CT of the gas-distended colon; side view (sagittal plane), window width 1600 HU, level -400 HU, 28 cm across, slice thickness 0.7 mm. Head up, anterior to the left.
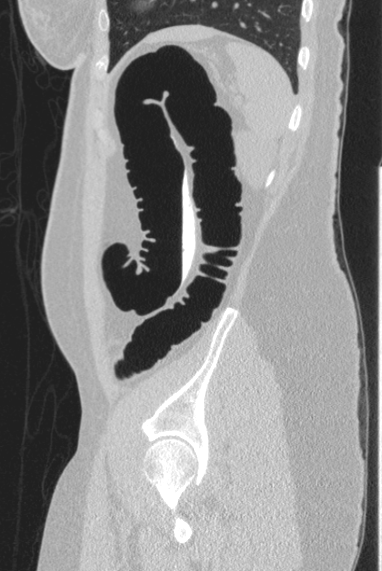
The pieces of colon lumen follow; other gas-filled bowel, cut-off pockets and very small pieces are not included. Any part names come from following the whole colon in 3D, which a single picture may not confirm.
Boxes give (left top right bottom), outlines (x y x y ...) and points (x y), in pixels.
Position: supine (lying on the back), as the fluid layers on the back side.
The plane lies 8 cm left of the midline. Colon lumen: 3 pieces.
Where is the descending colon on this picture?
Stretch from the descending colon to the transverse colon, outline (171 45 203 69 215 94 212 105 229 117 240 233 234 246 204 241 201 208 193 196 195 147 171 119 167 89 159 100 144 98 143 105 161 109 186 172 194 250 184 280 162 305 141 315 120 308 104 278 103 257 115 243 127 251 121 267 134 261 138 276 150 270 140 254 149 251 143 241 156 241 142 228 144 209 138 203 143 198 136 197 137 186 128 178 116 90 132 61), 3.9 cm wide, about 5% fluid, tagged bright, near 620 HU, up to 10 mm deep, fluid at (181 170 194 280); descending colon near the sigmoid colon, outline (198 276 224 286 209 318 201 320 199 328 181 341 171 344 165 355 146 369 120 377 116 366 125 359 124 352 136 328 160 312 173 309 177 303 185 305 183 298 190 296 187 289), 2.8 cm wide, gas-filled, no fluid; outline (222 250 235 251 234 255 224 256 230 262 229 265 217 263 214 263 212 265 225 271 226 274 223 278 212 276 203 272 201 269 201 265 211 264 205 258 206 254 214 254), 0.9 cm wide, filled with gas.